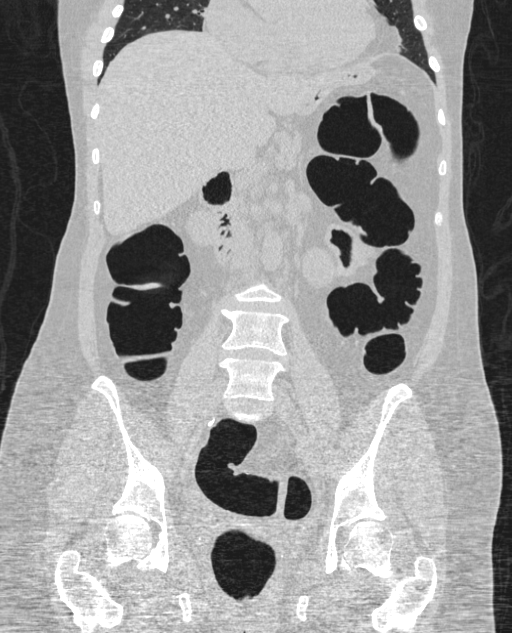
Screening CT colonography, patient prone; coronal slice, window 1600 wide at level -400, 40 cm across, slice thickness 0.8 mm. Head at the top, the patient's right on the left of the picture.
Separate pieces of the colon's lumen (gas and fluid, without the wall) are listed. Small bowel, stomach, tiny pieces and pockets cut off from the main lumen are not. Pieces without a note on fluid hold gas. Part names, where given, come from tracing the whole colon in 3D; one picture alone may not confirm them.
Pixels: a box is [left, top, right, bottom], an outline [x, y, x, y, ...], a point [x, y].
The open lumen of the colon shows in 10 places.
| Part | Side | Place | Width |
| --- | --- | --- | --- |
| right colic (hepatic) flexure running into the ascending colon | on the patient's right | [107, 225, 189, 354] | 4.2 cm |
| cecum-ascending junction | on the patient's right | [125, 358, 165, 379] | 1.5 cm |
| sigmoid colon | near the midline | outline [226, 419, 255, 429, 253, 444, 242, 460, 237, 464, 229, 461, 226, 467, 233, 476, 245, 474, 276, 482, 275, 508, 268, 515, 226, 509, 207, 497, 199, 486, 195, 473, 200, 453, 208, 445, 211, 430] | 3.2 cm |
| rectum | near the midline | [212, 532, 274, 598] | 4.4 cm |
| sigmoid colon | on the patient's left | [284, 477, 310, 518] | 1.9 cm |
| transverse colon | on the patient's left | outline [319, 156, 336, 161, 350, 159, 355, 165, 365, 161, 375, 170, 369, 180, 371, 185, 378, 178, 390, 182, 413, 216, 406, 239, 394, 245, 369, 244, 362, 239, 368, 236, 362, 226, 352, 219, 342, 219, 335, 210, 341, 203, 324, 203, 307, 176, 309, 163] | 3.7 cm |
| left colic (splenic) flexure running into the transverse colon | on the patient's left | [318, 96, 380, 157] | 3.7 cm |
| transverse colon | on the patient's left | outline [390, 249, 398, 250, 411, 264, 419, 266, 414, 275, 421, 280, 420, 286, 415, 288, 418, 297, 412, 303, 403, 302, 412, 309, 408, 320, 398, 321, 396, 328, 383, 325, 361, 334, 355, 326, 349, 334, 342, 334, 330, 317, 328, 296, 337, 288, 363, 284, 381, 304, 385, 297, 378, 291, 374, 277, 378, 272, 378, 258] | 3.2 cm |
| descending colon | on the patient's left | [364, 334, 404, 373] | 2.7 cm |
| descending colon running into the left colic (splenic) flexure | on the patient's left | outline [372, 93, 393, 99, 412, 116, 416, 123, 417, 136, 410, 154, 401, 157, 395, 154, 382, 125, 374, 117] | 2.6 cm |